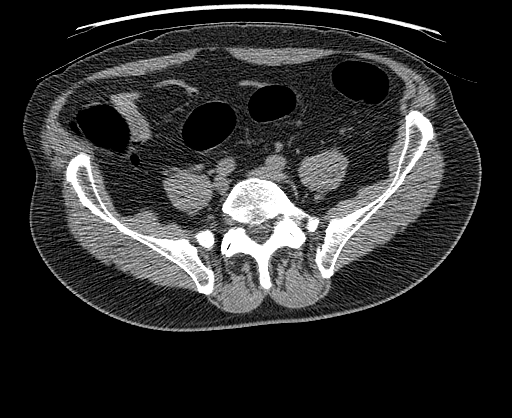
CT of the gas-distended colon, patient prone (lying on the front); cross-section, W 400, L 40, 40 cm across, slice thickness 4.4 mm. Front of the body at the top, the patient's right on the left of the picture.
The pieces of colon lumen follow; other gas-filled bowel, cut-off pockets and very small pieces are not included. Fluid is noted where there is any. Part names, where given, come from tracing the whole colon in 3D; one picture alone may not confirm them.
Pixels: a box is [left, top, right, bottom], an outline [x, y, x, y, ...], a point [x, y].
The slice lies about 4 cm below the top of the iliac crests. 4 separate pieces of colon lumen.
Cecum, on the patient's right, at [79, 107, 124, 145]: 2.6 cm wide. Sigmoid colon, on the patient's right, at [185, 103, 233, 148]: 3.0 cm wide. Sigmoid colon, near the midline, at [250, 86, 293, 120]: 2.5 cm wide. Junction of the sigmoid and descending colon, on the patient's left, at [334, 62, 386, 101]: 2.7 cm wide.
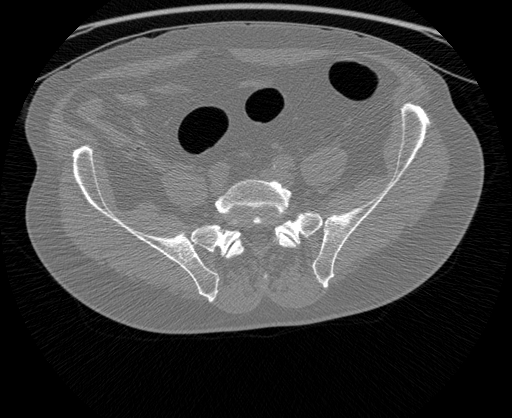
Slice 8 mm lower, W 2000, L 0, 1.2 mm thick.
The open lumen of the colon shows in 3 places.
Sigmoid colon, on the patient's right, at [179, 107, 227, 153]: 3.0 cm wide. Sigmoid colon, near the midline, at [246, 88, 283, 121]: 2.4 cm wide. Junction of the sigmoid and descending colon, on the patient's left, at [329, 62, 377, 99]: 2.7 cm wide.
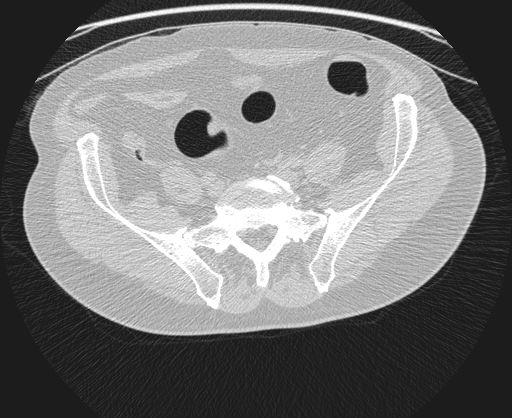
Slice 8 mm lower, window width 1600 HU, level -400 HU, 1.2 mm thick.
Colon lumen: 3 pieces.
Sigmoid colon, on the patient's right, at outline [193, 111, 205, 112, 210, 117, 205, 127, 209, 137, 212, 138, 222, 132, 225, 138, 223, 144, 200, 156, 185, 154, 178, 147, 175, 139, 175, 132, 179, 122, 185, 115]: 2.5 cm wide. Sigmoid colon, near the midline, at [242, 92, 274, 122]: 2.2 cm wide. Junction of the sigmoid and descending colon, on the patient's left, at [328, 58, 367, 95]: 2.5 cm wide.